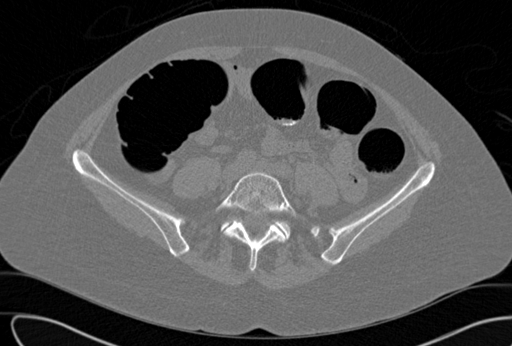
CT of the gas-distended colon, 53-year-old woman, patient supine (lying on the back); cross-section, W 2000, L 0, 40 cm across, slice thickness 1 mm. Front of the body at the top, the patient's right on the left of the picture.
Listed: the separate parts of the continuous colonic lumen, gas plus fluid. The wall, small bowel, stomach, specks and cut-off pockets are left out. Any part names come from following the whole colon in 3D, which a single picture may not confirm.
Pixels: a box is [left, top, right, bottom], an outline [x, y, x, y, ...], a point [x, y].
Level: about 2 cm below the top of the iliac crests. 4 separate pieces of colon lumen.
1. Cecum near the ascending colon, on the patient's right: outline [187, 60, 218, 65, 227, 81, 225, 95, 209, 106, 210, 112, 201, 127, 189, 132, 175, 149, 160, 153, 166, 159, 160, 168, 141, 170, 126, 159, 122, 150, 128, 143, 119, 130, 119, 102, 125, 96, 132, 100, 128, 89, 145, 74, 153, 79, 149, 71, 159, 64, 171, 67, 171, 61]; 5.2 cm wide; gas-filled, no fluid.
2. Transverse colon, near the midline: [251, 59, 305, 119]; 3.6 cm wide; no fluid.
3. Transverse colon, on the patient's left: [317, 81, 375, 133]; 3.6 cm wide; gas-filled, no fluid.
4. Sigmoid-descending junction, on the patient's left: [359, 129, 403, 171]; 3.2 cm wide; gas only.